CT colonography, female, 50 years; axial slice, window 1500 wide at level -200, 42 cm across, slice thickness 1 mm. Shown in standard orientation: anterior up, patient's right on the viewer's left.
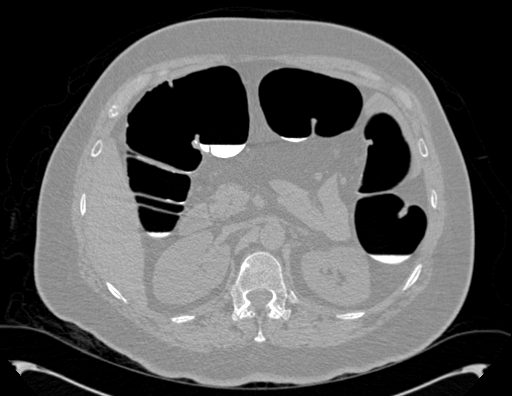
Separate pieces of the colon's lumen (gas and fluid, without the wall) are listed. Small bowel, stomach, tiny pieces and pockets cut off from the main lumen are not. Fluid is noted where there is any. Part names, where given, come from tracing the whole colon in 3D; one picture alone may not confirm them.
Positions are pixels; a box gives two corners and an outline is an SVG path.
Patient supine: fluid settles along the posterior wall.
Height: about 13 cm above the iliac crests. 7 separate pieces of colon lumen.
Transverse colon, on the patient's right, at x1=127 y1=66 x2=248 y2=170: 5.5 cm wide, 5% of it is fluid, tagged bright, near 1220 HU, up to 12 mm deep, fluid at x1=200 y1=142 x2=244 y2=156. Hepatic flexure, on the patient's right, at outline M128 158L174 174L186 175L189 178V186L184 200L178 201L142 191H134L130 186Z: 2.3 cm wide. Hepatic flexure, on the patient's right, at outline M136 196L163 203L180 205L182 206V209L179 211L168 210L151 204L137 201Z: 0.6 cm wide. Hepatic flexure, on the patient's right, at x1=139 y1=207 x2=178 y2=237: 2.1 cm wide, about 15% fluid, tagged (530 HU), up to 6 mm deep, fluid at x1=147 y1=231 x2=169 y2=237. Transverse colon, on the patient's left, at x1=259 y1=68 x2=361 y2=141: 4.7 cm wide, a little fluid, tagged (660 HU), up to 4 mm deep, fluid at x1=285 y1=137 x2=304 y2=141. Descending colon, on the patient's left, at x1=355 y1=194 x2=426 y2=262: 3.8 cm wide, 5% of it is fluid, tagged (670 HU), up to 7 mm deep, fluid at x1=371 y1=254 x2=408 y2=262. Descending colon near the left colic (splenic) flexure, on the patient's left, at x1=359 y1=113 x2=409 y2=192: 3.4 cm wide.